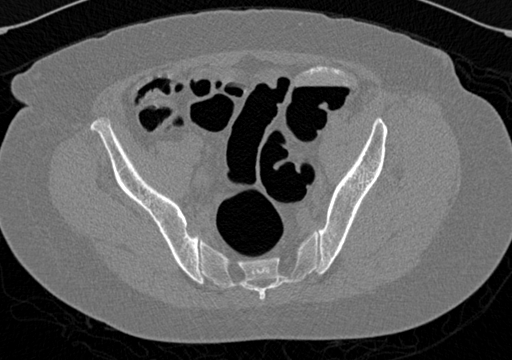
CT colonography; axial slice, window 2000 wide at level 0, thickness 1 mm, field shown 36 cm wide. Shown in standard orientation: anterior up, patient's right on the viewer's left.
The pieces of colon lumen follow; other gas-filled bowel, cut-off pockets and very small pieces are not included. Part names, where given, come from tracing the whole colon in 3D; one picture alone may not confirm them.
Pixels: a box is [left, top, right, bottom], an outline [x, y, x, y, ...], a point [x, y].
Patient prone (face down): fluid settles along the anterior wall.
Level: about 7 cm below the top of the iliac crests. Colon lumen: 3 pieces.
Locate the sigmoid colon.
On the patient's left, outline [275, 131, 281, 134, 284, 141, 279, 145, 286, 150, 287, 154, 275, 161, 272, 168, 277, 171, 288, 162, 293, 164, 298, 174, 301, 173, 301, 167, 305, 164, 312, 168, 313, 178, 310, 183, 305, 184, 305, 193, 299, 200, 275, 199, 267, 192, 262, 182, 261, 152, 270, 135], 2.4 cm wide, no fluid; sigmoid colon near the descending colon, on the patient's left, outline [319, 62, 346, 69, 354, 76, 354, 87, 348, 89, 343, 103, 337, 108, 330, 109, 325, 100, 317, 105, 326, 113, 324, 125, 315, 130, 316, 135, 312, 139, 302, 140, 287, 123, 287, 108, 292, 102, 293, 83, 297, 74], 2.6 cm wide, 35% of it is fluid, about 170 HU, up to 19 mm deep, fluid at [293, 62, 354, 88].
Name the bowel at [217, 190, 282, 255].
Rectum near the sigmoid colon, 4.1 cm wide, gas-filled, no fluid.